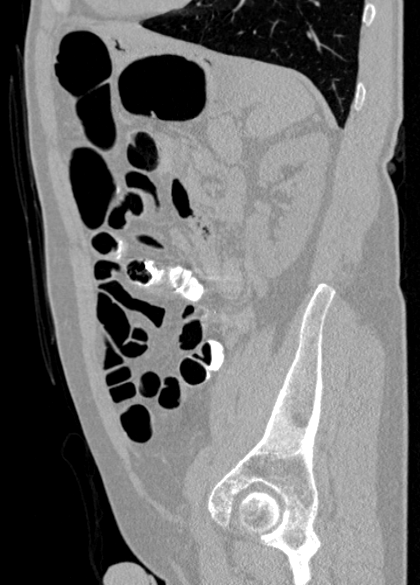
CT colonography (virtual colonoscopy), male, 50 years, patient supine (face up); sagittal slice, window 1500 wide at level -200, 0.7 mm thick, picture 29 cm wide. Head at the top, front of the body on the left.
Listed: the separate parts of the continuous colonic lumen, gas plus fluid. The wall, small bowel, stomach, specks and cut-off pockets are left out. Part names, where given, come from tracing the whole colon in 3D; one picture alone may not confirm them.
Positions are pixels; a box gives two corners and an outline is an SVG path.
The plane lies 6 cm left of the midline. The open lumen of the colon shows in 4 places.
Transverse colon at outline M73 32L94 34L107 51L110 74L90 90L108 84L109 110L114 126V139L108 147L96 145L87 136L76 106L82 96L73 95L56 75L61 41Z: 3.4 cm wide, gas-filled, no fluid. Transverse colon at x1=70 y1=148 x2=114 y2=228: 2.7 cm wide, gas-filled, no fluid. Splenic flexure running into the transverse colon at x1=119 y1=55 x2=204 y2=119: 4.2 cm wide, no fluid. Sigmoid colon at x1=121 y1=405 x2=150 y2=442: 1.8 cm wide, filled with gas.